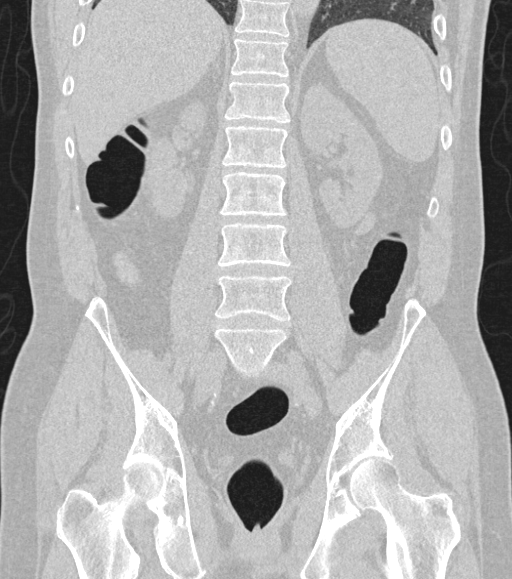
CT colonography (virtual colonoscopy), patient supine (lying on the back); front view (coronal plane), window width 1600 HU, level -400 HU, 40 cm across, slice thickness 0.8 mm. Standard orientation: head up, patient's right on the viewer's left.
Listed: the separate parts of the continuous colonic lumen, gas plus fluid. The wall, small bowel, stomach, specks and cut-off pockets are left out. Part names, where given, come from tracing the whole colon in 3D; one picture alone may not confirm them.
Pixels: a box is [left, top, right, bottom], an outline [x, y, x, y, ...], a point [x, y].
The open lumen of the colon shows in 5 places.
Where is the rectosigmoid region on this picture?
Near the midline, [227, 387, 287, 435], 2.8 cm wide, gas only.
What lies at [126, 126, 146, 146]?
Ascending colon near the right colic (hepatic) flexure, 0.8 cm wide, gas-filled, no fluid.
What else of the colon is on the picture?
Ascending colon, on the patient's right, [86, 135, 143, 217], 3.8 cm wide, filled with gas.
Rectum, near the midline, [228, 462, 282, 530], 3.8 cm wide, no fluid.
Descending colon near the sigmoid colon, on the patient's left, outline [383, 240, 404, 244, 405, 259, 396, 285, 385, 304, 383, 317, 372, 328, 359, 333, 350, 322, 350, 316, 355, 313, 350, 304, 351, 295, 368, 267, 374, 248], 2.8 cm wide, gas only.